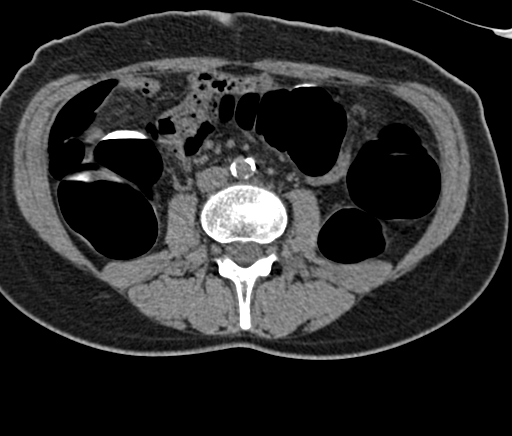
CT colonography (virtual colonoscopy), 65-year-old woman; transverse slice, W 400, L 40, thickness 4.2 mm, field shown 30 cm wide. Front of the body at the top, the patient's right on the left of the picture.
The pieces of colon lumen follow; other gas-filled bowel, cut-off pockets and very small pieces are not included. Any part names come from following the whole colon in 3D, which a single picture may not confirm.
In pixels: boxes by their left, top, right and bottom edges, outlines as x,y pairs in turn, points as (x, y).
Patient prone (lying on the front): fluid settles along the front wall.
Level: about 4 cm above the iliac crests. Colon lumen: 7 pieces.
| Part | Side | Place | Width | Content |
| --- | --- | --- | --- | --- |
| ascending colon | on the patient's right | (l=59, t=182, r=155, b=257) | 3.9 cm | gas-filled, no fluid |
| ascending colon | on the patient's right | (l=97, t=131, r=160, b=180) | 2.5 cm | fluid fills about 15%, contrast-tagged, about 1000 HU, up to 6 mm deep, fluid at (l=104, t=131, r=145, b=140) |
| transverse colon | near the midline | (l=237, t=95, r=256, b=126) | 1.0 cm | filled with gas |
| transverse colon | on the patient's left | (l=257, t=88, r=344, b=174) | 3.4 cm | filled with gas |
| descending colon | on the patient's left | (l=319, t=210, r=378, b=261) | 2.9 cm | gas only |
| transverse colon | on the patient's left | (l=348, t=157, r=438, b=216) | 3.5 cm | gas only |
| transverse colon | on the patient's left | outline (392,129,401,129,407,131,412,136,413,143,422,150,401,148,401,145,399,143,390,140,385,135,388,131) | 0.9 cm | no fluid |
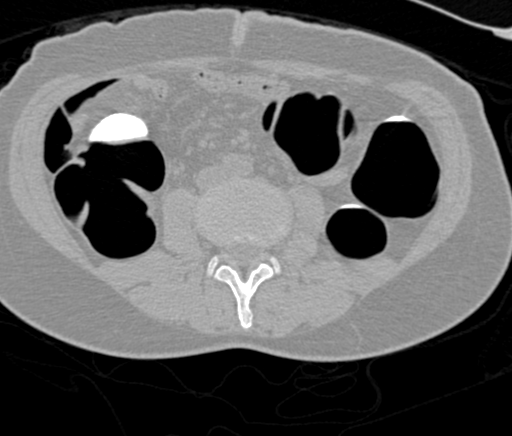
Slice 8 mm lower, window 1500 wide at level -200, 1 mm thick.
The open lumen of the colon shows in 6 places.
| Part | Side | Place | Width | Content |
| --- | --- | --- | --- | --- |
| ascending colon | on the patient's right | outline (118,113,139,118,152,131,151,142,163,161,163,177,153,190,126,177,120,179,144,203,144,213,154,226,154,239,139,253,111,257,98,251,83,230,90,211,89,201,86,199,75,215,66,215,56,196,55,181,65,168,86,165,80,154,92,145,89,139,93,129,106,117) | 3.6 cm | about 15% fluid, tagged bright, near 930 HU, up to 19 mm deep, fluid at (l=89, t=113, r=152, b=145) |
| transverse colon | near the midline | (l=263, t=103, r=275, b=129) | 0.5 cm | filled with gas |
| transverse colon | on the patient's left | (l=274, t=93, r=338, b=174) | 3.5 cm | gas-filled, no fluid |
| descending colon | on the patient's left | (l=327, t=209, r=385, b=257) | 2.9 cm | gas-filled; some tagged residue lies along the wall |
| transverse colon | on the patient's left | (l=344, t=111, r=352, b=135) | 0.5 cm | no fluid |
| transverse colon | on the patient's left | (l=352, t=122, r=438, b=217) | 4.5 cm | gas, with bright residue at its wall |
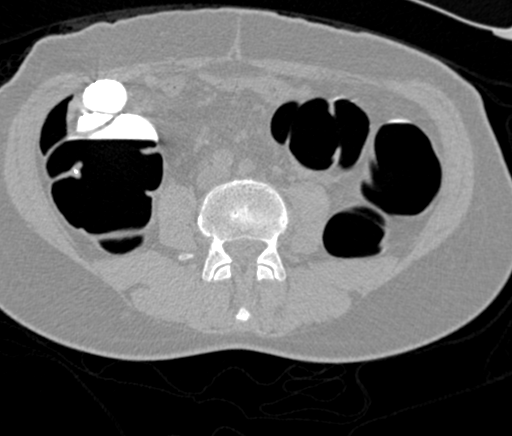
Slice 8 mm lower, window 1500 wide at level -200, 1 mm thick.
5 separate pieces of colon lumen.
| Part | Side | Place | Width | Content |
| --- | --- | --- | --- | --- |
| stretch from the ascending colon to the cecum | on the patient's right | (l=47, t=77, r=161, b=233) | 4.0 cm | about 30% fluid, contrast-tagged, about 970 HU, up to 39 mm deep, fluid at (l=72, t=77, r=156, b=142) |
| ascending colon | on the patient's right | (l=101, t=237, r=141, b=252) | 0.7 cm | no fluid |
| transverse colon | on the patient's left | (l=271, t=99, r=368, b=169) | 2.9 cm | gas-filled, no fluid |
| descending colon | on the patient's left | (l=323, t=209, r=383, b=256) | 2.5 cm | gas-filled, no fluid |
| transverse colon | on the patient's left | (l=363, t=124, r=440, b=214) | 3.7 cm | filled with gas |